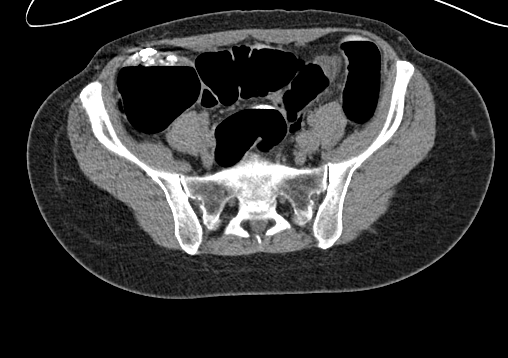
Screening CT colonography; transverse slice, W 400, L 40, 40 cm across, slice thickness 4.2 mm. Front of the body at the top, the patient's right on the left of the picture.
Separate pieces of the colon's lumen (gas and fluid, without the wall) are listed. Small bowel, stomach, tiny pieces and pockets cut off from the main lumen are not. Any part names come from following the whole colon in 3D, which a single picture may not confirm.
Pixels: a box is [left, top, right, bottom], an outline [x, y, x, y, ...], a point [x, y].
The fluid lies against the front wall of the bowel, so the patient is prone.
The slice lies about 5 cm below the iliac crests. The open lumen of the colon shows in 5 places.
1. Cecum, on the patient's right: [119, 48, 199, 131]; 5.4 cm wide; about 20% fluid, near 160 HU, up to 16 mm deep, fluid at [122, 48, 190, 68].
2. Transverse colon, near the midline: outline [242, 47, 248, 48, 248, 51, 246, 56, 239, 57, 247, 62, 260, 50, 278, 51, 287, 57, 291, 54, 295, 58, 295, 72, 288, 79, 286, 77, 280, 86, 267, 89, 263, 95, 256, 87, 256, 95, 243, 96, 243, 86, 238, 81, 236, 98, 226, 104, 204, 81, 196, 61, 203, 54, 221, 53, 235, 69, 237, 59, 233, 48]; 3.0 cm wide; gas-filled, no fluid.
3. Sigmoid colon, near the midline: outline [246, 110, 278, 112, 284, 122, 284, 133, 279, 140, 265, 147, 260, 145, 265, 141, 264, 137, 257, 133, 249, 146, 235, 160, 228, 163, 220, 162, 216, 154, 218, 147, 216, 130, 225, 120]; 2.8 cm wide; gas-filled; some tagged residue lies along the wall.
4. Sigmoid colon, on the patient's left: outline [308, 66, 316, 66, 321, 71, 325, 83, 314, 96, 303, 105, 298, 108, 291, 108, 286, 103, 286, 95, 293, 90, 292, 83]; 1.9 cm wide; no fluid.
5. Junction of the sigmoid and descending colon, on the patient's left: [343, 37, 378, 120]; 2.5 cm wide; 5% of it is fluid, about 150 HU, up to 5 mm deep, fluid at [345, 37, 369, 42].